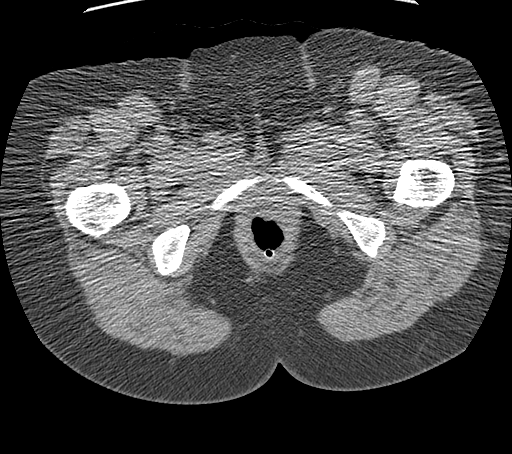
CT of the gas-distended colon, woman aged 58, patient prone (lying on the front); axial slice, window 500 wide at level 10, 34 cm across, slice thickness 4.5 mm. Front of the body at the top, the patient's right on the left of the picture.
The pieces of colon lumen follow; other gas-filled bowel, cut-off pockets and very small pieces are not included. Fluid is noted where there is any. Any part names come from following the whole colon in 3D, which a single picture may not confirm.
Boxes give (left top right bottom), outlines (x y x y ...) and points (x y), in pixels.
Height: about 15 cm below the top of the iliac crests. One piece of colon lumen.
1. Rectum, near the midline: (253 219 281 248); 1.4 cm wide.